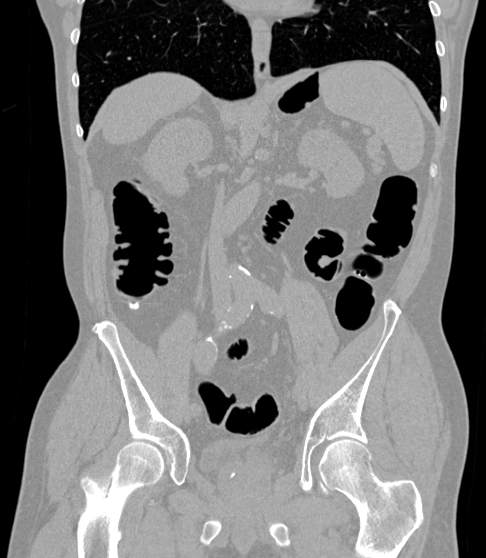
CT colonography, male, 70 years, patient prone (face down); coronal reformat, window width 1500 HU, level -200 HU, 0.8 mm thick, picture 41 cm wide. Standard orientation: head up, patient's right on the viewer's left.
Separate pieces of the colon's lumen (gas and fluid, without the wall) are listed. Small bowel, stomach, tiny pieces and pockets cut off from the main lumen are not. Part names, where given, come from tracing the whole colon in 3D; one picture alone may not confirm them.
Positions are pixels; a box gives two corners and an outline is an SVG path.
5 separate pieces of colon lumen.
1. Ascending colon near the hepatic flexure, on the patient's right: x1=113 y1=182 x2=172 y2=295; 3.2 cm wide; no fluid.
2. Sigmoid colon, on the patient's right: outline M205 383H209L215 386L226 398H229L232 394L234 397V402L231 403L225 410L221 420L218 423L211 421L209 412L199 392L200 386Z; 1.8 cm wide; filled with gas.
3. Sigmoid colon, near the midline: outline M263 395L271 396L277 411L274 419L267 426L261 427L255 432L248 431L246 433L231 431L226 427V422L232 409L250 408L254 413L256 404Z; 2.0 cm wide; gas only.
4. Sigmoid-descending junction, on the patient's left: x1=336 y1=276 x2=373 y2=329; 3.0 cm wide; no fluid.
5. Descending colon, on the patient's left: outline M393 176L410 179L416 189L415 203L411 206L414 213L410 220V238L404 247L399 244L397 252L392 255L376 254L374 257L381 265L380 271L377 275L365 276L357 272L353 264L360 254L368 251L364 249L365 246L376 245L367 236V230L370 224L378 222L373 214L382 184Z; 3.1 cm wide; almost all gas.